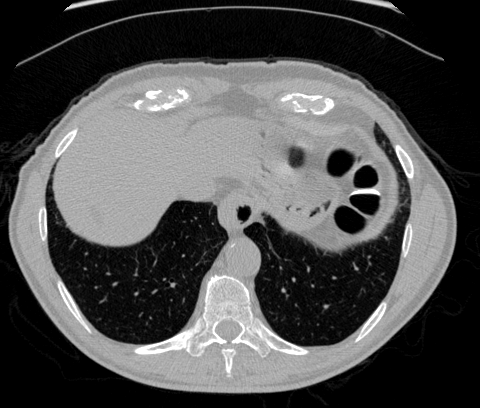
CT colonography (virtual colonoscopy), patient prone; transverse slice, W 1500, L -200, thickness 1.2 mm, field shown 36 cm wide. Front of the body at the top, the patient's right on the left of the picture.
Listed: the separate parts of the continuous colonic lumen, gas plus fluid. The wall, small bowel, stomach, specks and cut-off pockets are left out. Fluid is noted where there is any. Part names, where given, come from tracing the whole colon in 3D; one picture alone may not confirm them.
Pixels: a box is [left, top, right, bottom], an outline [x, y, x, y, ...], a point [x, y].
Level: about 16 cm above the top of the iliac crests. 4 separate pieces of colon lumen.
Transverse colon near the left colic (splenic) flexure, on the patient's left, at [328, 151, 352, 175]: 1.6 cm wide. Left colic (splenic) flexure, on the patient's left, at [335, 206, 364, 232]: 1.6 cm wide. Left colic (splenic) flexure, on the patient's left, at [350, 195, 378, 214]: 1.4 cm wide, gas-filled; some tagged residue lies along the wall. Left colic (splenic) flexure, on the patient's left, at [354, 166, 377, 187]: 1.4 cm wide, gas-filled; some tagged residue lies along the wall.
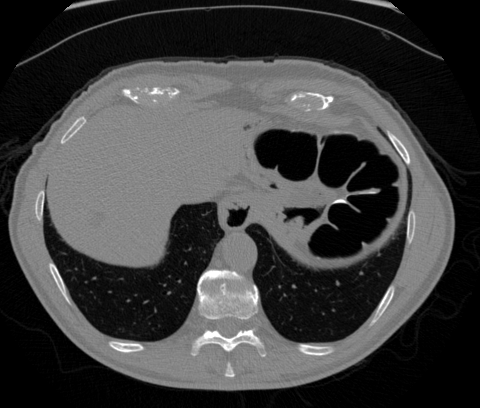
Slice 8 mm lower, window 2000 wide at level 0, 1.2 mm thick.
Colon lumen: 2 pieces.
Transverse colon, on the patient's left, at [255, 130, 316, 180]: 3.1 cm wide. Left colic (splenic) flexure running into the transverse colon, on the patient's left, at outline [333, 135, 371, 143, 379, 155, 388, 157, 397, 171, 390, 184, 396, 187, 397, 201, 379, 234, 368, 242, 362, 240, 356, 252, 321, 256, 312, 251, 309, 243, 322, 225, 339, 229, 329, 220, 330, 207, 345, 204, 360, 213, 347, 198, 381, 191, 373, 186, 348, 190, 351, 179, 366, 165, 365, 160, 341, 185, 330, 186, 321, 180, 321, 153, 326, 139]: 2.9 cm wide, gas, with bright residue at its wall.
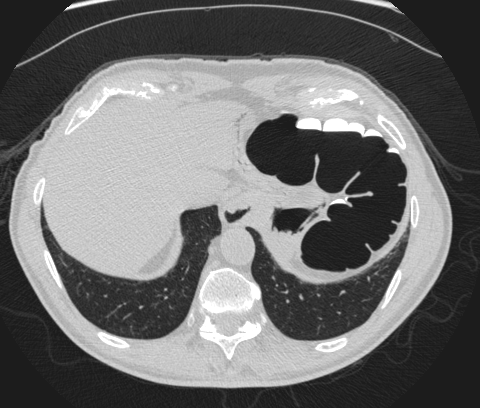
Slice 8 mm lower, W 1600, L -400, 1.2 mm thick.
One piece of colon lumen.
Left colic (splenic) flexure running into the transverse colon, on the patient's left, at outline [286, 114, 296, 118, 296, 128, 303, 119, 316, 119, 321, 124, 341, 119, 374, 130, 387, 144, 385, 151, 398, 155, 404, 165, 404, 181, 397, 183, 405, 188, 400, 219, 390, 220, 396, 227, 380, 247, 373, 249, 364, 243, 370, 253, 363, 264, 344, 270, 311, 267, 304, 262, 301, 247, 315, 224, 331, 221, 331, 205, 351, 208, 349, 198, 374, 194, 371, 190, 346, 193, 361, 174, 359, 170, 340, 190, 329, 192, 316, 179, 320, 162, 317, 152, 312, 177, 302, 184, 290, 184, 276, 174, 265, 173, 249, 158, 247, 142, 256, 128]: 4.2 cm wide, fluid fills about 5%, tagged (1070 HU), fluid at [297, 119, 382, 138].